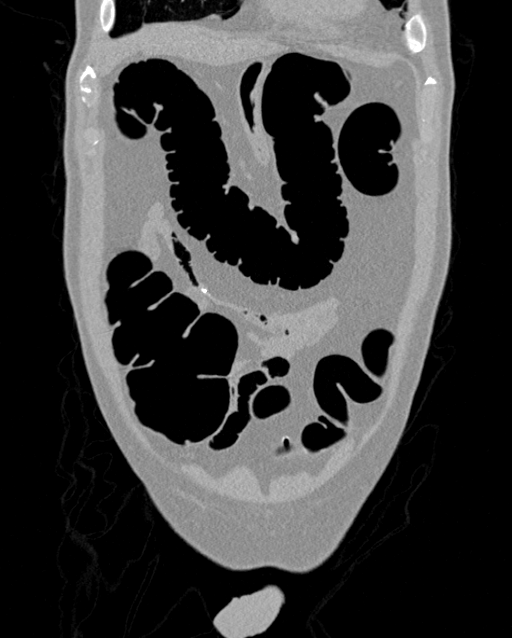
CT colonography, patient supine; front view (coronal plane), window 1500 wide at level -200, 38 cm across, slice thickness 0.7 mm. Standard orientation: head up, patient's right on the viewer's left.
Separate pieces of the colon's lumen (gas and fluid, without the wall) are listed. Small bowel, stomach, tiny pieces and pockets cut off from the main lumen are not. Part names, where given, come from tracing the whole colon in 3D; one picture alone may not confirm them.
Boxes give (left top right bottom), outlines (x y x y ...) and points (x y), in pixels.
Colon lumen: 7 pieces.
| Part | Side | Place | Width | Content |
| --- | --- | --- | --- | --- |
| colon | on the patient's right | outline (127 251 142 253 151 264 150 270 132 281 129 288 155 272 163 273 171 282 171 289 148 305 147 310 155 309 173 293 182 294 196 305 199 313 182 332 182 338 208 313 228 320 236 332 237 345 228 373 195 376 224 378 228 386 227 409 220 424 198 441 175 442 143 424 135 411 127 375 151 366 155 360 133 365 140 356 138 352 127 363 117 359 112 338 122 323 119 319 110 322 105 301 110 288 108 267 118 254) | 5.0 cm | gas only |
| colon | across the midline | outline (291 53 335 63 349 85 335 104 318 91 312 95 323 111 314 113 313 121 330 130 329 162 341 180 335 197 345 208 347 233 338 238 340 257 328 260 330 272 296 289 280 286 279 276 274 284 254 281 240 270 240 257 235 264 215 258 217 251 206 244 209 233 199 239 188 232 190 225 180 224 178 214 184 211 175 210 170 195 180 182 170 180 174 170 166 158 176 150 161 143 172 127 154 124 163 105 152 102 149 123 135 109 119 107 145 127 134 138 119 127 114 100 114 86 131 64 161 59 187 75 210 101 211 121 220 129 229 169 223 193 236 186 250 211 264 210 297 245 300 238 284 212 292 203 282 194 288 182 280 176 274 137 262 116 268 74 278 58) | 4.2 cm | filled with gas |
| colon | near the midline | (253 386 289 417) | 2.0 cm | gas only |
| colon | on the patient's left | outline (321 416 328 420 336 428 341 429 343 434 342 437 332 443 318 449 314 449 313 451 304 445 302 441 302 433 307 426 314 424 315 422 326 429 328 427 327 425 323 421 319 420 319 417) | 1.8 cm | gas-filled, no fluid |
| colon | on the patient's left | outline (333 355 352 360 380 387 377 397 359 402 351 398 344 387 336 382 335 386 345 402 346 419 343 421 322 409 314 390 314 377 319 361) | 2.1 cm | filled with gas |
| colon | on the patient's left | (338 102 399 195) | 3.4 cm | no fluid |
| colon | on the patient's left | (362 330 392 375) | 1.9 cm | filled with gas |